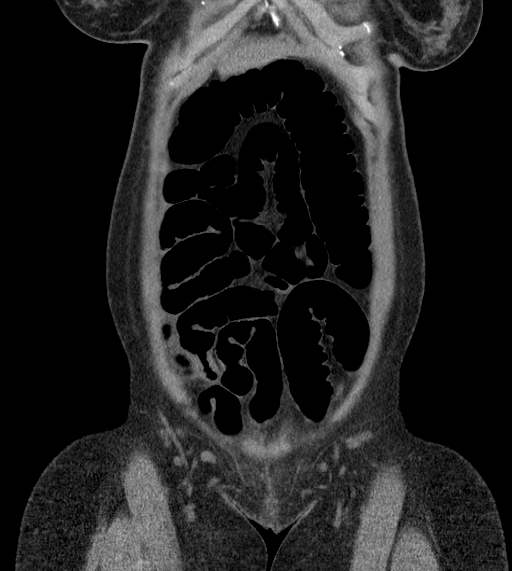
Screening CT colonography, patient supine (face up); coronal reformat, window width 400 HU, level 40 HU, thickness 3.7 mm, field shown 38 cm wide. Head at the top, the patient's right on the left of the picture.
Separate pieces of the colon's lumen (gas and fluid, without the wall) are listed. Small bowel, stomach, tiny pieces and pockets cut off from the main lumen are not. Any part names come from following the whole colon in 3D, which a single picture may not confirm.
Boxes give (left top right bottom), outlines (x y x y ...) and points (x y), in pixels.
2 separate pieces of colon lumen.
Transverse colon, across the midline, at outline (280 62 314 74 319 93 331 95 332 107 342 112 339 135 352 145 344 153 353 159 348 174 360 179 355 196 365 211 367 273 360 284 338 274 345 263 333 261 329 241 318 232 302 181 304 150 278 110 284 87 273 104 263 99 262 110 252 98 249 114 236 107 238 121 212 154 183 161 172 153 183 112 202 90): 3.7 cm wide, gas only. Sigmoid colon, on the patient's left, at outline (316 281 330 283 350 298 364 319 366 336 358 360 351 365 345 363 335 351 336 336 327 332 328 316 317 316 312 305 305 308 308 319 318 326 315 345 325 356 318 364 326 368 323 380 329 389 318 414 312 416 292 390 280 343 279 320 292 292 302 284): 2.8 cm wide, gas-filled, no fluid.